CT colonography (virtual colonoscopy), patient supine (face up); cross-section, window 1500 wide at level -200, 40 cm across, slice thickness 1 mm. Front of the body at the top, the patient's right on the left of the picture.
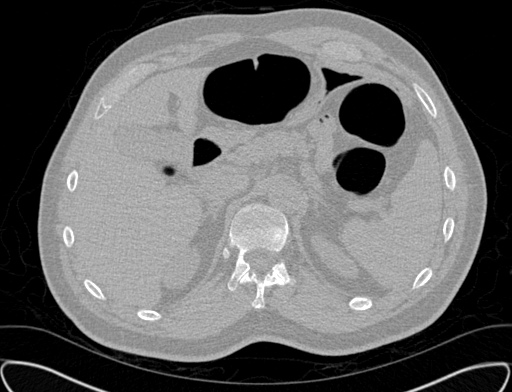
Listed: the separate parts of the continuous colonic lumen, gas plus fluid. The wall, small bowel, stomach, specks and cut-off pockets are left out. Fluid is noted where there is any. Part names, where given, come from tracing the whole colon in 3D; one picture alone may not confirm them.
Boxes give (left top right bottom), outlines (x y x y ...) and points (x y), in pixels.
Height: about 16 cm above the top of the iliac crests. The open lumen of the colon shows in 3 places.
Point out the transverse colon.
Across the midline, (204 54 309 123), 4.3 cm wide.
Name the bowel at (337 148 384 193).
Descending colon near the left colic (splenic) flexure, 3.3 cm wide.
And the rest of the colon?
Left colic (splenic) flexure, on the patient's left, (339 84 404 146), 4.3 cm wide.